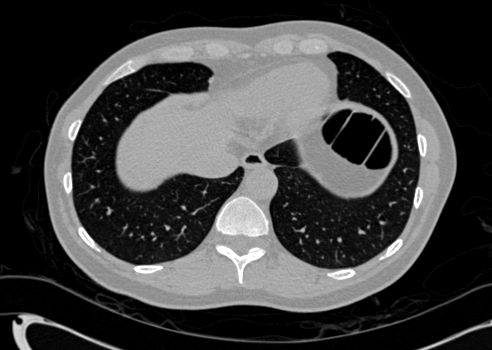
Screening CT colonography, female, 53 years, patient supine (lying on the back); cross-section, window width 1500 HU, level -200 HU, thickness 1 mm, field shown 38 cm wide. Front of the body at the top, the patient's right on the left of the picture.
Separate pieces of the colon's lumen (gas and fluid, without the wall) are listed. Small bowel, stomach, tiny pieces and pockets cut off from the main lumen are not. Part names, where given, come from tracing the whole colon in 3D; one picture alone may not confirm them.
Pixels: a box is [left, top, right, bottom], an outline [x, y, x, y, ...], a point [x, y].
Level: about 22 cm above the iliac crests. 3 separate pieces of colon lumen.
Splenic flexure, on the patient's left, at outline [343, 110, 349, 110, 350, 112, 345, 118, 337, 133, 328, 143, 323, 135, 323, 127, 329, 119]: 1.2 cm wide, gas-filled, no fluid. Splenic flexure, on the patient's left, at outline [354, 113, 369, 115, 371, 121, 376, 119, 383, 127, 360, 163, 350, 161, 332, 148, 336, 138]: 2.6 cm wide, no fluid. Splenic flexure, on the patient's left, at outline [386, 132, 390, 145, 389, 160, 383, 167, 370, 168, 366, 165, 366, 162]: 1.4 cm wide, filled with gas.